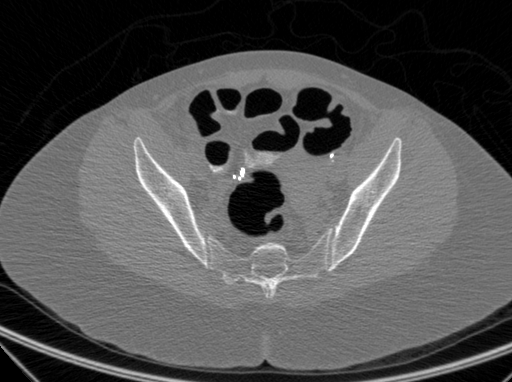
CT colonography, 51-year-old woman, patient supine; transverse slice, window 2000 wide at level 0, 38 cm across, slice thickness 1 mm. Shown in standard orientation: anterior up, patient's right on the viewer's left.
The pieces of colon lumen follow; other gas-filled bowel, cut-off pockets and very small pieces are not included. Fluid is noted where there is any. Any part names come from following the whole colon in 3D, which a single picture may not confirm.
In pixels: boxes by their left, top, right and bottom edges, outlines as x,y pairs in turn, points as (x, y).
Level: about 8 cm below the top of the iliac crests. Colon lumen: 2 pieces.
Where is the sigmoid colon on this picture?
On the patient's left, outline (309,88,319,89,329,95,330,99,325,108,327,114,340,105,339,113,348,118,350,128,348,135,338,146,317,154,305,148,305,136,313,133,315,128,328,129,333,126,333,123,328,116,307,119,294,113,293,109,297,105,299,93), 2.2 cm wide.
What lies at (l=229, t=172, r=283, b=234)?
Upper rectum or lowest sigmoid colon, 2.8 cm wide.